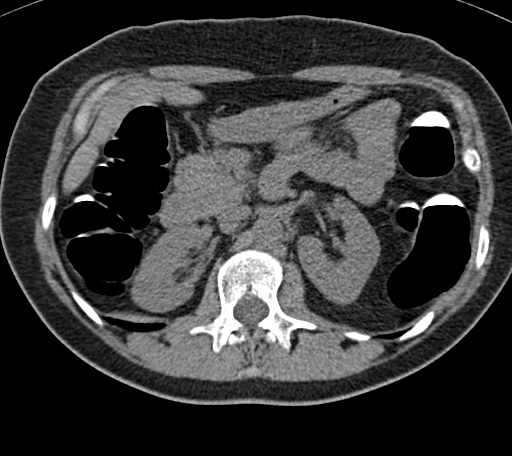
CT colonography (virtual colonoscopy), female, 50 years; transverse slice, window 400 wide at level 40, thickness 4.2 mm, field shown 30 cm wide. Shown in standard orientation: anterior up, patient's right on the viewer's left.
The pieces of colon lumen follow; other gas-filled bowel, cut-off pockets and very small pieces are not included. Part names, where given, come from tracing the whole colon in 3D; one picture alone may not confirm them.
Boxes give (left top right bottom), outlines (x y x y ...) and points (x y), in pixels.
The fluid lies against the anterior wall of the bowel, so the patient is prone (face down).
Level: about 10 cm above the top of the iliac crests. Colon lumen: 5 pieces.
Transverse colon running into the hepatic flexure, on the patient's right, at outline (140 108 156 109 163 120 163 151 168 158 154 166 164 169 167 179 163 188 149 188 160 196 156 209 150 213 135 210 146 220 140 226 132 225 120 212 112 210 111 214 126 229 103 223 75 234 66 233 63 220 69 210 79 205 75 203 79 197 89 196 97 207 111 210 99 197 110 198 114 193 96 188 96 172 101 167 110 171 109 164 115 166 117 161 126 163 124 156 108 154 106 147 121 140 118 132 130 114): 2.6 cm wide, under 5% fluid, tagged bright, near 850 HU, up to 5 mm deep, fluid at (75 196 92 204). Ascending colon near the hepatic flexure, on the patient's right, at (68 235 131 277): 2.3 cm wide, gas-filled, no fluid. Descending colon, on the patient's left, at outline (442 195 457 200 464 212 467 258 445 288 416 303 400 302 392 293 392 282 416 251 426 205): 3.0 cm wide, fluid fills about 5%, tagged (1050 HU), up to 8 mm deep, fluid at (426 195 460 207). Transverse colon near the splenic flexure, on the patient's left, at (401 112 452 174): 2.4 cm wide, fluid fills about 15%, tagged bright, near 1260 HU, up to 9 mm deep, fluid at (414 112 445 127). Descending colon, on the patient's left, at (401 204 416 224): 0.8 cm wide, gas-filled, no fluid.